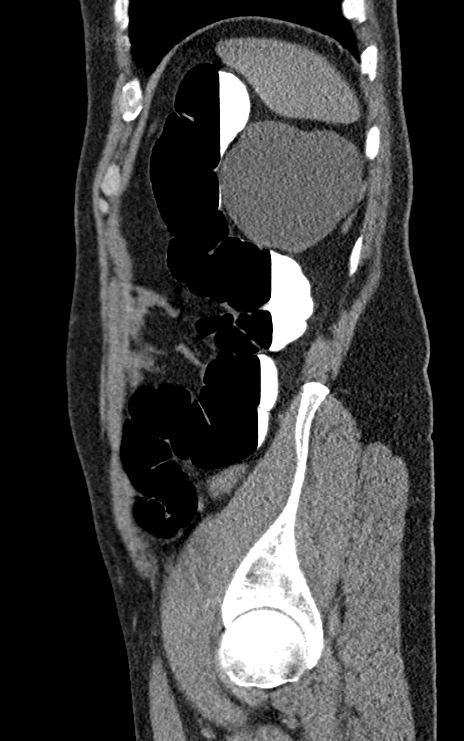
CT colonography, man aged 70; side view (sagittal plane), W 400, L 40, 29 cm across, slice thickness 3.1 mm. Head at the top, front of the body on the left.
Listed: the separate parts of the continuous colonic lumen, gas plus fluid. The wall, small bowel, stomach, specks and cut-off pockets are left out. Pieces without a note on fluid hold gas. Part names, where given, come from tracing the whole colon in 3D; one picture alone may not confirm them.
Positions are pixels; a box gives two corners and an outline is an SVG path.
Position: supine (lying on the back), as the fluid layers on the back side.
The plane lies 10 cm left of the midline. The open lumen of the colon shows in 3 places.
| Part | Place | Width | Content |
| --- | --- | --- | --- |
| loop of colon | outline M225 329L243 335L256 349L247 355L268 357L276 372L261 445L240 459L207 466L196 463L191 452L178 455L171 437L156 434L169 456L145 470L172 462L182 475L176 483L190 485L195 505L175 526L153 528L142 518V506L145 518L152 501L161 506L164 521L174 515L128 468L124 446L132 399L144 388L156 396L162 385L185 390L188 404L195 403L210 428L200 400L202 389L211 387L207 369L224 361L223 352L239 356L220 346L218 335Z | 4.0 cm | fluid fills about 10%, contrast-tagged, about 760 HU, up to 14 mm deep, fluid at x1=255 y1=356 x2=276 y2=446 |
| loop of colon | outline M198 67L233 74L243 83L249 98L245 124L210 168L217 186L214 211L222 217L225 234L204 253L212 257L227 239H236L253 245L260 253L271 250L290 258L309 285L311 302L265 300L245 310L228 300L219 301L210 294L192 291L169 266L171 241L181 236L173 233L161 212L151 163L154 148L172 114L181 121L186 119L194 125L197 122L195 116L178 109L176 103L185 78Z | 3.8 cm | fluid fills about 20%, tagged (750 HU), up to 21 mm deep, fluid at x1=216 y1=72 x2=249 y2=156 and x1=268 y1=250 x2=311 y2=302 |
| loop of colon | x1=238 y1=308 x2=312 y2=348 | 2.3 cm | fluid fills about 65%, contrast-tagged, about 800 HU, up to 28 mm deep, fluid at x1=268 y1=308 x2=312 y2=348 |